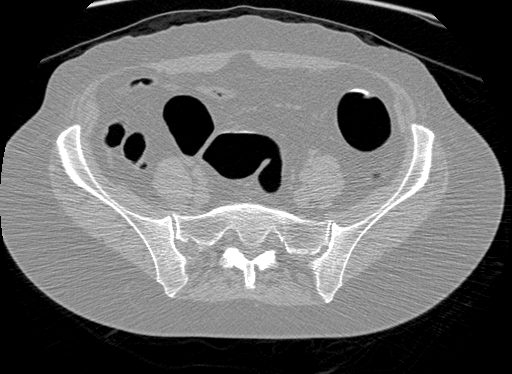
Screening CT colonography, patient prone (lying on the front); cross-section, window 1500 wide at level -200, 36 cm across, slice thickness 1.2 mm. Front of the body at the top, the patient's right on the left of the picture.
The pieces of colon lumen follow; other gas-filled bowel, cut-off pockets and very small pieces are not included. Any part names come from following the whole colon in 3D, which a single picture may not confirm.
Pixels: a box is [left, top, right, bottom], an outline [x, y, x, y, ...], a point [x, y].
Height: about 4 cm below the top of the iliac crests. The open lumen of the colon shows in 3 places.
| Part | Side | Place | Width | Content |
| --- | --- | --- | --- | --- |
| sigmoid colon | on the patient's right | [163, 96, 213, 155] | 3.0 cm | no fluid |
| sigmoid colon | near the midline | [203, 134, 280, 191] | 3.1 cm | gas-filled; some tagged residue lies along the wall |
| sigmoid colon near the descending colon | on the patient's left | [338, 93, 389, 150] | 3.5 cm | gas, with bright residue at its wall |